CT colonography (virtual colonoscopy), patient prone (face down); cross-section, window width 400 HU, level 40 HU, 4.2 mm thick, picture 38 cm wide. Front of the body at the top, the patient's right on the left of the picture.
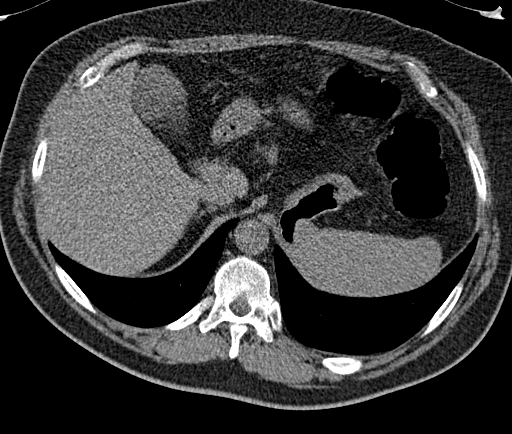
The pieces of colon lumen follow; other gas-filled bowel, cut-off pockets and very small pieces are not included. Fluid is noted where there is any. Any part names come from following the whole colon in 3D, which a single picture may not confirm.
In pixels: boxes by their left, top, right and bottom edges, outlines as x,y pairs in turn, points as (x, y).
Height: about 19 cm above the iliac crests. The open lumen of the colon shows in 2 places.
Transverse colon, on the patient's left, at (l=328, t=70, r=397, b=115): 2.6 cm wide. Splenic flexure, on the patient's left, at (l=379, t=120, r=447, b=215): 3.7 cm wide.